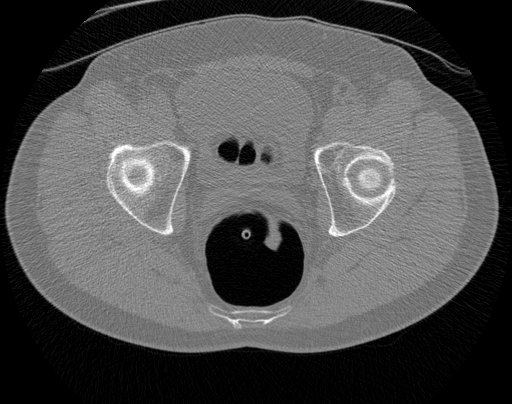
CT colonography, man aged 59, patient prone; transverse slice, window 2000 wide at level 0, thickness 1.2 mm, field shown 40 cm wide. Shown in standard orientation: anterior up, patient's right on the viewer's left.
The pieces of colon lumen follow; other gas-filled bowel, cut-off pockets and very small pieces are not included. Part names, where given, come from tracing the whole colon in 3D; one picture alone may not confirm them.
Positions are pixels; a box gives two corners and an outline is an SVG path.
Height: about 12 cm below the iliac crests. Colon lumen: 3 pieces.
1. Rectum, near the midline: x1=206 y1=214 x2=303 y2=305; 5.2 cm wide; filled with gas.
2. Sigmoid colon, on the patient's right: x1=218 y1=141 x2=238 y2=160; 1.2 cm wide; gas-filled, no fluid.
3. Sigmoid colon, near the midline: x1=239 y1=145 x2=254 y2=163; 1.0 cm wide; no fluid.